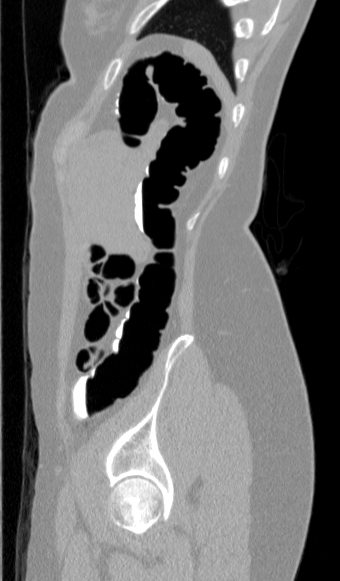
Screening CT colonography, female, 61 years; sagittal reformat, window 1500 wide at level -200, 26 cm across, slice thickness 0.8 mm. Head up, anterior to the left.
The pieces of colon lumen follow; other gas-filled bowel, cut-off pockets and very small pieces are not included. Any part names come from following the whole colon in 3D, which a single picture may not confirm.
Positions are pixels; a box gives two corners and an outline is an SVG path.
Patient prone: fluid settles along the front wall.
The plane lies 9 cm left of the midline. Colon lumen: 3 pieces.
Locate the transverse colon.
x1=124 y1=136 x2=139 y2=146, 0.7 cm wide, gas only.
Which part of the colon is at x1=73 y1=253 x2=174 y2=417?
Descending colon near the sigmoid colon, 3.2 cm wide, fluid fills about 10%, tagged bright, near 1120 HU, up to 18 mm deep, fluid at x1=120 y1=312 x2=130 y2=322, x1=114 y1=324 x2=123 y2=351 and x1=73 y1=371 x2=95 y2=417.
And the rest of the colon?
Descending colon running into the splenic flexure, outline M165 52L180 57L184 65L190 63L205 77L201 88L212 89L220 108L213 114L219 117V129L212 152L191 168L186 164L185 170L180 171L184 182L172 186L178 191L176 198L157 204L159 209L170 211L174 223L172 245L158 247L139 229L135 194L138 184L150 177V164L157 158L162 140L172 128H184L186 117L177 114V101H168L160 93L151 63L146 65L144 74L154 91L156 111L144 133L122 130L119 103L124 78L133 65Z, 2.9 cm wide, a little fluid, contrast-tagged, about 1200 HU, up to 8 mm deep, fluid at x1=135 y1=184 x2=144 y2=230.